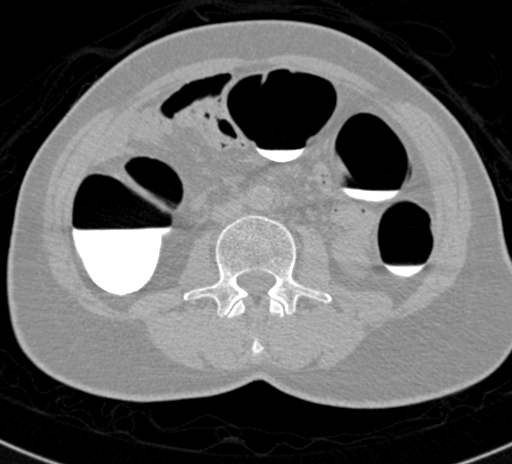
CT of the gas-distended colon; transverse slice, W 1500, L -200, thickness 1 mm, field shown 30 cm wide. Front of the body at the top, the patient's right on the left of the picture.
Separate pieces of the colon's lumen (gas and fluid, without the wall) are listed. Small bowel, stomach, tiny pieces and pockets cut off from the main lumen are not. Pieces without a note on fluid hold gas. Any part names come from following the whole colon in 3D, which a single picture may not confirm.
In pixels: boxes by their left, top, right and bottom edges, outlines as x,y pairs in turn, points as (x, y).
Patient supine (face up): fluid settles along the posterior wall.
Level: about 5 cm above the iliac crests. The open lumen of the colon shows in 5 places.
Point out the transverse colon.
Near the midline, (l=228, t=70, r=335, b=161), 4.1 cm wide, fluid fills about 5%, contrast-tagged, about 990 HU, up to 9 mm deep, fluid at (l=257, t=146, r=302, b=161); on the patient's left, (l=336, t=113, r=406, b=201), 3.4 cm wide, fluid fills about 10%, tagged bright, near 810 HU, up to 9 mm deep, fluid at (l=343, t=187, r=398, b=201).
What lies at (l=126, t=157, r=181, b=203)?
Cecum, 1.8 cm wide.
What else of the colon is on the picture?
Ascending colon near the hepatic flexure, on the patient's right, (l=73, t=175, r=170, b=294), 5.0 cm wide, fluid fills about 55%, tagged (870 HU), up to 41 mm deep, fluid at (l=74, t=225, r=169, b=294).
Descending colon, on the patient's left, (l=378, t=202, r=432, b=276), 3.1 cm wide, about 10% fluid, tagged bright, near 750 HU, up to 8 mm deep, fluid at (l=386, t=263, r=422, b=276).